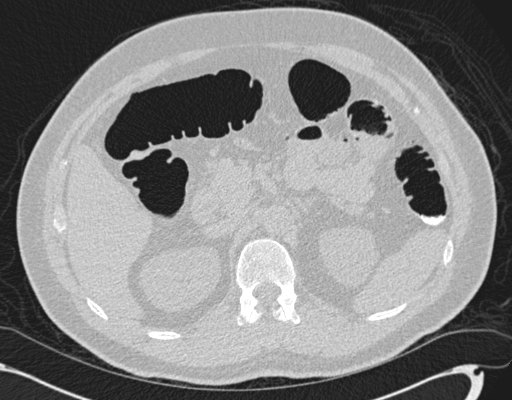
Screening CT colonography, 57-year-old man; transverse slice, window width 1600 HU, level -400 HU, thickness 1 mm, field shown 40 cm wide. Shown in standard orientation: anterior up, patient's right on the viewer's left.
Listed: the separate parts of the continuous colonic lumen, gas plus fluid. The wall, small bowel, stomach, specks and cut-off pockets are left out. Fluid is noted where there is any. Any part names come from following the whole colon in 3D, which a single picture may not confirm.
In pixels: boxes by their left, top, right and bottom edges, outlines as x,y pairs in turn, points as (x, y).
Position: supine (lying on the back), as the fluid layers on the back side.
The slice lies about 14 cm above the top of the iliac crests. The open lumen of the colon shows in 4 places.
| Part | Side | Place | Width | Content |
| --- | --- | --- | --- | --- |
| loop of colon | on the patient's right | outline (230,69,248,74,250,88,255,80,261,86,259,107,250,121,241,120,239,129,228,121,226,133,208,137,199,125,194,136,187,136,182,129,181,137,171,134,170,139,155,144,148,140,146,148,134,148,124,158,115,158,107,151,107,133,132,94,204,75,215,76) | 4.1 cm | gas |
| loop of colon | on the patient's right | outline (162,149,170,152,166,163,170,164,179,158,187,170,182,203,169,215,149,209,139,196,141,189,133,184,138,177,127,177,123,173,126,163,140,161) | 3.5 cm | gas |
| loop of colon | on the patient's left | (l=289, t=60, r=349, b=120) | 3.9 cm | gas |
| loop of colon | on the patient's left | outline (415,146,421,148,416,151,418,154,425,152,427,155,423,158,430,159,433,163,426,169,437,173,439,178,437,182,442,187,445,203,444,218,437,224,429,224,418,216,418,212,409,203,413,195,407,195,404,189,409,178,406,176,401,180,396,172,397,158,405,150) | 2.4 cm | about 10% fluid, tagged bright, near 500 HU, up to 9 mm deep, fluid at (l=418, t=213, r=444, b=224) |